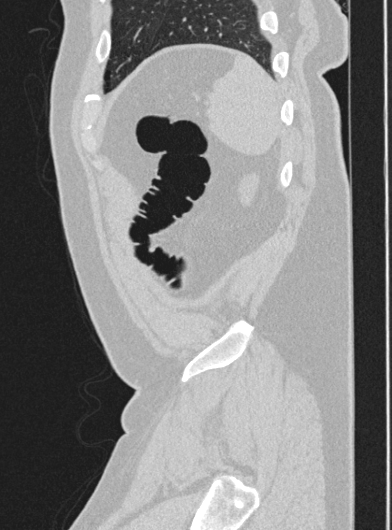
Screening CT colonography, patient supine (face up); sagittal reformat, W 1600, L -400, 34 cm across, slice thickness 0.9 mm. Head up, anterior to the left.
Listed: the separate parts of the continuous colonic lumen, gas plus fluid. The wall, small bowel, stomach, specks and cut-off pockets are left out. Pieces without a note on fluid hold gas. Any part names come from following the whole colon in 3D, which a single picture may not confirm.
Boxes give (left top right bottom), outlines (x y x y ...) and points (x y), in pixels.
The plane lies 13 cm left of the midline. Colon lumen: one piece.
1. Descending colon: outline (150 116 166 118 170 124 192 122 206 141 206 148 197 154 209 168 203 191 195 199 186 195 191 203 188 210 178 217 172 214 173 221 147 235 150 253 159 248 169 258 181 259 180 270 169 279 165 273 157 272 153 264 138 258 136 247 141 243 130 235 135 217 147 218 141 212 147 211 140 207 141 203 148 204 144 195 156 193 150 189 160 190 152 180 162 178 158 174 159 163 167 153 166 149 146 150 138 141 137 125); 3.8 cm wide.